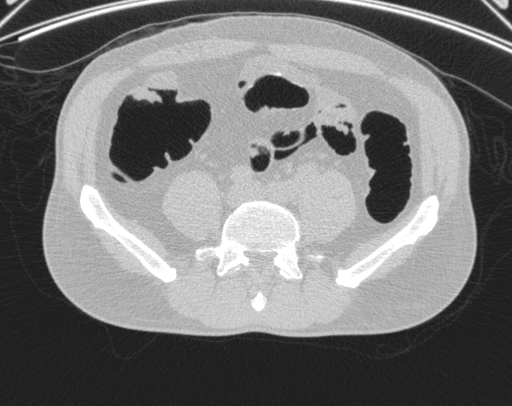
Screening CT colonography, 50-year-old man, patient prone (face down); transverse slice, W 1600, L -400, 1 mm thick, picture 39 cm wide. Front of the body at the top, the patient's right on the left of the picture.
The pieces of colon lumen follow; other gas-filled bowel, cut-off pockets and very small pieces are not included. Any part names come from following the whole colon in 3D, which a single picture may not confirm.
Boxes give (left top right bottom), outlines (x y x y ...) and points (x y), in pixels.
Height: about 1 cm below the top of the iliac crests. Colon lumen: 3 pieces.
| Part | Side | Place | Width | Content |
| --- | --- | --- | --- | --- |
| cecum | on the patient's right | outline (158 91 173 91 172 99 178 104 203 101 209 107 209 120 195 141 187 139 191 147 185 155 172 159 165 151 164 167 153 165 145 177 134 179 110 156 119 109 127 98 162 104) | 4.3 cm | no fluid |
| sigmoid colon | near the midline | (245 76 307 110) | 2.2 cm | filled with gas |
| sigmoid-descending junction | on the patient's left | (361 112 410 222) | 2.8 cm | filled with gas |
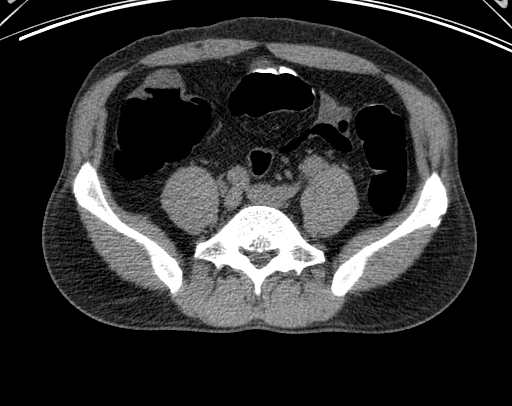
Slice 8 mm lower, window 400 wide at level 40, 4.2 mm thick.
Colon lumen: 4 pieces.
| Part | Side | Place | Width | Content |
| --- | --- | --- | --- | --- |
| cecum | on the patient's right | outline (118 156 121 156 140 175 129 176 124 174 117 165) | 0.8 cm | gas only |
| cecum | on the patient's right | outline (157 90 174 92 180 102 206 109 208 121 204 132 190 144 185 154 172 160 165 158 160 166 147 172 140 158 121 141 119 129 131 101 155 100) | 4.6 cm | no fluid |
| sigmoid colon | near the midline | (232 68 311 115) | 3.1 cm | 10% of it is fluid, tagged (530 HU), up to 8 mm deep, fluid at (253 68 295 77) |
| sigmoid-descending junction | on the patient's left | (357 107 404 210) | 2.9 cm | gas-filled, no fluid |
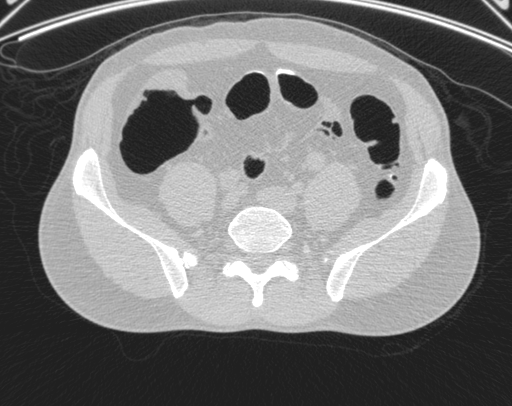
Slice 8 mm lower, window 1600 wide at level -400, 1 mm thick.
5 separate pieces of colon lumen.
| Part | Side | Place | Width | Content |
| --- | --- | --- | --- | --- |
| cecum | on the patient's right | outline (150 91 166 92 185 101 204 96 210 105 207 112 194 103 190 106 197 126 185 149 150 171 136 172 124 160 120 144 128 119 148 100) | 4.5 cm | no fluid |
| sigmoid colon | near the midline | (226 73 269 118) | 2.7 cm | gas only |
| sigmoid colon | on the patient's left | outline (279 69 292 71 295 77 310 85 316 93 316 99 314 102 308 106 302 107 285 98 281 91 279 74 277 73) | 1.8 cm | about 10% fluid, contrast-tagged, about 600 HU, up to 5 mm deep, fluid at (277 69 294 75) |
| sigmoid-descending junction | on the patient's left | (351 96 398 163) | 2.7 cm | filled with gas |
| sigmoid-descending junction | on the patient's left | (376 181 392 196) | 1.1 cm | filled with gas |